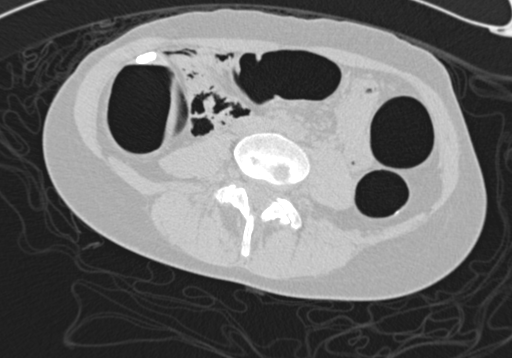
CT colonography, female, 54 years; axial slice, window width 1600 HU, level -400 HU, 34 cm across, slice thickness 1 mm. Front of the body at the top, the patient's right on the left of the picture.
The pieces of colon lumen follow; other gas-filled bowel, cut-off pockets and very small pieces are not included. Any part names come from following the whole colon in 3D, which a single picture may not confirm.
Pixels: a box is [left, top, right, bottom], an outline [x, y, x, y, ...], a point [x, y].
The fluid lies against the anterior wall of the bowel, so the patient is prone.
Height: at the iliac crests. 4 separate pieces of colon lumen.
Ascending colon near the hepatic flexure, on the patient's right, at [108, 52, 169, 152]: 3.9 cm wide, 5% of it is fluid, tagged bright, near 1020 HU, up to 10 mm deep, fluid at [129, 52, 165, 66]. Transverse colon, near the midline, at [235, 51, 340, 102]: 3.1 cm wide, gas only. Descending colon, on the patient's left, at [355, 170, 407, 216]: 3.0 cm wide, no fluid. Transverse colon, on the patient's left, at [371, 97, 433, 167]: 4.1 cm wide, gas-filled, no fluid.
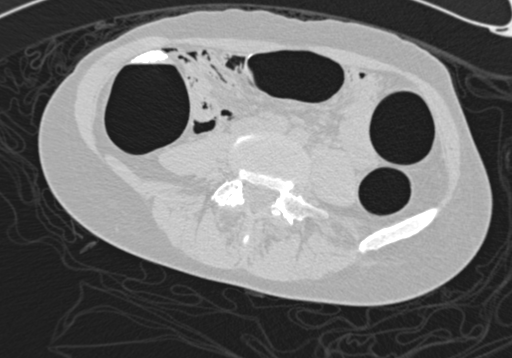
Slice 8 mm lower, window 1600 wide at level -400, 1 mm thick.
The open lumen of the colon shows in 4 places.
Ascending colon near the hepatic flexure, on the patient's right, at [105, 50, 188, 153]: 5.3 cm wide, 5% of it is fluid, tagged (1150 HU), up to 10 mm deep, fluid at [128, 50, 170, 64]. Transverse colon, near the midline, at [248, 51, 343, 101]: 3.2 cm wide, no fluid. Descending colon, on the patient's left, at [359, 168, 409, 214]: 3.0 cm wide, filled with gas. Transverse colon, on the patient's left, at [370, 92, 433, 163]: 4.2 cm wide, no fluid.
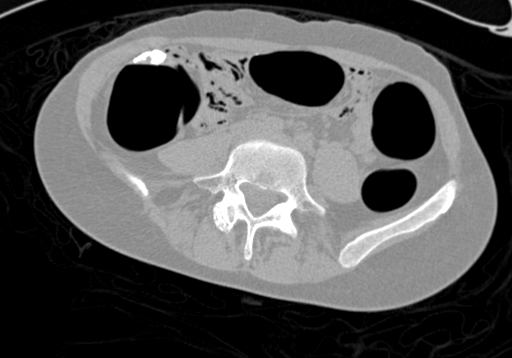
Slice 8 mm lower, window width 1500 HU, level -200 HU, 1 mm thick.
The open lumen of the colon shows in 4 places.
Ascending colon near the cecum, on the patient's right, at [108, 50, 199, 150]: 4.6 cm wide, about 10% fluid, contrast-tagged, about 1060 HU, up to 12 mm deep, fluid at [127, 50, 174, 67]. Transverse colon, near the midline, at [250, 52, 343, 105]: 3.5 cm wide, gas only. Sigmoid-descending junction, on the patient's left, at [362, 170, 415, 211]: 2.6 cm wide, gas-filled, no fluid. Transverse colon, on the patient's left, at [372, 82, 434, 159]: 4.0 cm wide, filled with gas.